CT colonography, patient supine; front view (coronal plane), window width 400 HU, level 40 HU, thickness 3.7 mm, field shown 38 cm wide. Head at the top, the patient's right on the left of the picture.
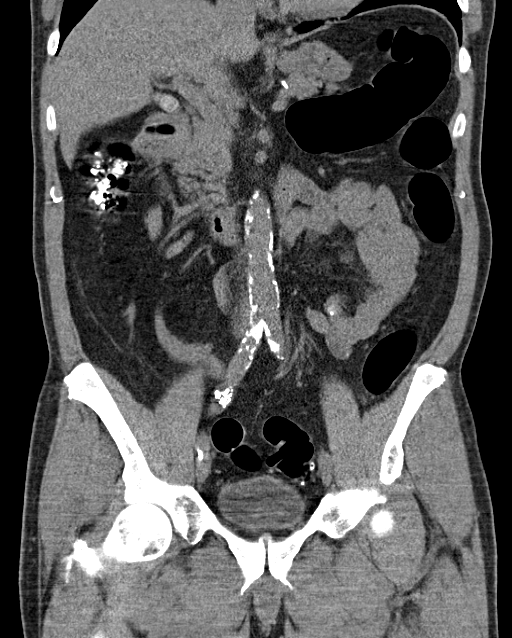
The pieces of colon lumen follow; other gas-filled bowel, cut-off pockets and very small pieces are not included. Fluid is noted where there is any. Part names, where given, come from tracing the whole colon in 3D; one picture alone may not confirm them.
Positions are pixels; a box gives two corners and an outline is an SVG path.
8 separate pieces of colon lumen.
1. Loop of colon, on the patient's right: x1=84 y1=152 x2=128 y2=211; 2.1 cm wide; part gas, part fluid.
2. Loop of colon, near the midline: x1=213 y1=419 x2=241 y2=449; 2.0 cm wide.
3. Loop of colon, near the midline: x1=234 y1=448 x2=255 y2=467; 1.2 cm wide.
4. Loop of colon, near the midline: outline M275 417L285 419L303 432L307 436L306 441L311 445L310 456L300 461L299 473L290 474L280 466L285 459L283 456L278 458L272 465L268 462V459L278 454L289 440L284 433L275 443L266 437V422Z; 1.7 cm wide.
5. Loop of colon, on the patient's left: outline M401 30L419 38H432L443 46L449 69L439 91L387 137L343 151L304 149L287 125L288 110L298 102L341 97L366 85L375 89L374 80L384 68L412 64L414 54L398 59L392 53Z; 4.1 cm wide.
6. Loop of colon, on the patient's left: outline M401 333L410 335L412 339L411 354L387 386L378 391L370 389L364 381V371L371 353L384 339Z; 2.5 cm wide.
7. Loop of colon, on the patient's left: x1=403 y1=119 x2=450 y2=167; 3.3 cm wide.
8. Loop of colon, on the patient's left: x1=410 y1=175 x2=452 y2=238; 2.7 cm wide.